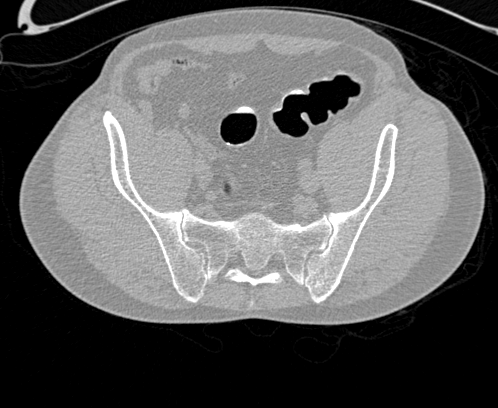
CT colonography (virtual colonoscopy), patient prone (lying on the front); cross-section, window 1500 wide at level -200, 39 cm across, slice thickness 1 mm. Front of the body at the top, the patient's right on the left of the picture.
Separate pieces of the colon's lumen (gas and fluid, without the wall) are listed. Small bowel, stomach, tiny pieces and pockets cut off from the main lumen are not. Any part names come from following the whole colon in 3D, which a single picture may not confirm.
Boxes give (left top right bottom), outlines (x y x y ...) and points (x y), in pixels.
Height: about 8 cm below the iliac crests. Colon lumen: 2 pieces.
| Part | Side | Place | Width | Content |
| --- | --- | --- | --- | --- |
| sigmoid colon | near the midline | (221 106 255 143) | 2.4 cm | 15% of it is fluid, tagged (660 HU), up to 7 mm deep, fluid at (232 106 253 114) |
| sigmoid colon | on the patient's left | outline (337 76 346 76 359 87 357 94 347 97 343 107 335 112 328 108 325 120 315 124 306 111 300 112 299 116 307 126 301 135 295 136 279 128 273 114 282 110 289 92 300 90 307 96 312 84 329 82) | 2.2 cm | under 5% fluid, contrast-tagged, about 620 HU, up to 4 mm deep, fluid at (289 90 303 94) |
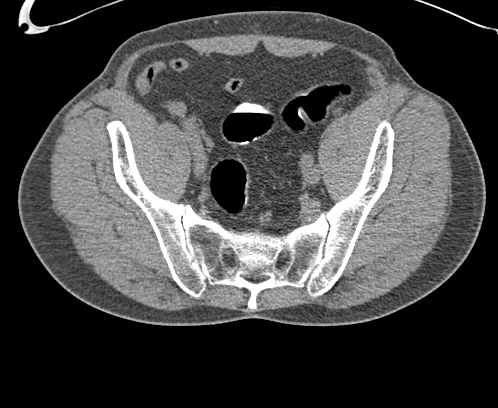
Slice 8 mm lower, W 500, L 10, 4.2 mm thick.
Colon lumen: 4 pieces.
| Part | Side | Place | Width | Content |
| --- | --- | --- | --- | --- |
| upper rectum or lowest sigmoid colon | near the midline | (212 162 244 209) | 2.5 cm | filled with gas |
| sigmoid colon | near the midline | (224 103 267 141) | 2.6 cm | 25% of it is fluid, contrast-tagged, about 590 HU, up to 10 mm deep, fluid at (232 103 267 115) |
| sigmoid colon | on the patient's left | (285 103 301 126) | 0.9 cm | gas, with bright residue at its wall |
| sigmoid colon | on the patient's left | outline (320 90 328 90 330 92 323 105 323 110 321 114 318 117 313 117 308 113 304 106 298 100 300 98 307 98 312 93) | 1.5 cm | filled with gas |
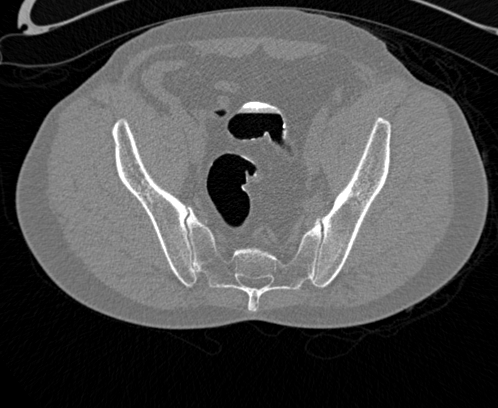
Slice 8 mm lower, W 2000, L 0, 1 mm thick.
2 separate pieces of colon lumen.
| Part | Side | Place | Width | Content |
| --- | --- | --- | --- | --- |
| upper rectum or lowest sigmoid colon | near the midline | (207 154 254 225) | 2.6 cm | gas, with bright residue at its wall |
| sigmoid colon | near the midline | (228 101 282 142) | 2.6 cm | fluid fills about 25%, contrast-tagged, about 830 HU, up to 12 mm deep, fluid at (237 101 280 115) |